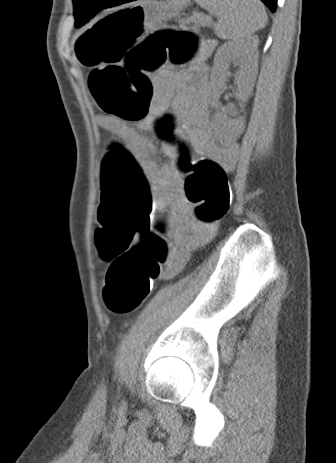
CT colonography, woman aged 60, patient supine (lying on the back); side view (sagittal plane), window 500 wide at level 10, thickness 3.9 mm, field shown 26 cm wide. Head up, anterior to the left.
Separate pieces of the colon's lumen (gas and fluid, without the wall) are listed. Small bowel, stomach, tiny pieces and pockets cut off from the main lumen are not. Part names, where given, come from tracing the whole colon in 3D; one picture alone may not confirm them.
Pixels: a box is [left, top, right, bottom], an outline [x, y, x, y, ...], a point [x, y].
The plane lies 7 cm left of the midline. 4 separate pieces of colon lumen.
1. Splenic flexure running into the transverse colon: outline [162, 33, 188, 35, 190, 47, 185, 58, 176, 60, 171, 57, 170, 48, 166, 45, 163, 59, 155, 66, 137, 69, 150, 85, 146, 113, 138, 119, 127, 119, 103, 109, 91, 90, 91, 75, 109, 67, 119, 68, 127, 88, 138, 94, 128, 57]; 2.7 cm wide; gas-filled, no fluid.
2. Transverse colon: outline [115, 151, 125, 152, 131, 157, 145, 182, 150, 204, 154, 206, 147, 213, 151, 216, 147, 217, 146, 224, 135, 228, 127, 246, 107, 258, 100, 252, 96, 232, 105, 226, 98, 219, 102, 201, 102, 165, 105, 158]; 3.8 cm wide; a trace of fluid.
3. Sigmoid-descending junction: outline [151, 237, 162, 243, 164, 255, 161, 260, 154, 259, 158, 266, 157, 274, 154, 277, 149, 274, 145, 276, 148, 281, 147, 293, 130, 309, 120, 311, 111, 308, 104, 296, 109, 268, 117, 259]; 3.2 cm wide; gas, with bright residue at its wall.
4. Descending colon: [186, 162, 228, 219]; 2.6 cm wide; gas-filled; some tagged residue lies along the wall.